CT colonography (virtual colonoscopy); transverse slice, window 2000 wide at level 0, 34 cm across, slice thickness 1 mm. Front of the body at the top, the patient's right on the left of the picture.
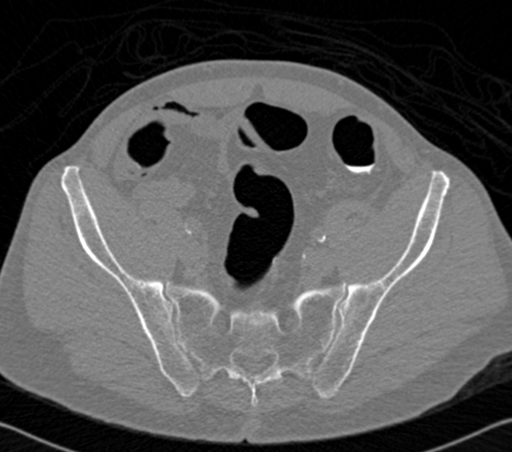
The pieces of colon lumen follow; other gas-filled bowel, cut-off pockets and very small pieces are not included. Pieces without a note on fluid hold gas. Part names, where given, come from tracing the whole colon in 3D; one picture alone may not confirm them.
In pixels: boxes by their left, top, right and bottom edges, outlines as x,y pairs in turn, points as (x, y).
Patient supine: fluid settles along the back wall.
Height: about 7 cm below the top of the iliac crests. 4 separate pieces of colon lumen.
Cecum, on the patient's right, at (l=129, t=123, r=168, b=165): 2.3 cm wide. Sigmoid colon near the rectum, near the midline, at outline (247,165,257,176,271,176,283,183,291,199,292,222,281,248,265,270,254,281,240,283,225,265,237,218,241,214,250,218,260,216,256,208,239,201,234,191,235,179): 3.1 cm wide. Sigmoid colon, near the midline, at (l=245, t=103, r=306, b=149): 2.6 cm wide. Sigmoid colon, on the patient's left, at (l=333, t=116, r=374, b=172): 2.5 cm wide, about 10% fluid, tagged bright, near 950 HU, up to 7 mm deep, fluid at (l=345, t=163, r=374, b=172).